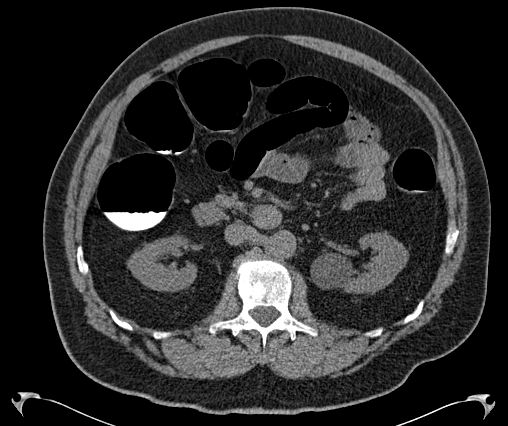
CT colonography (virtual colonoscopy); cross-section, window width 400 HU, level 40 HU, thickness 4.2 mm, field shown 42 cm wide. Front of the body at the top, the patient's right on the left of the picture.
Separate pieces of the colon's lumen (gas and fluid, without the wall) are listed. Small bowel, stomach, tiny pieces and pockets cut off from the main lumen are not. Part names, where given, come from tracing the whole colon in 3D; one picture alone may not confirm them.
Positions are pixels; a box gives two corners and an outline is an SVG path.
Patient supine (face up): fluid settles along the back wall.
Height: about 8 cm above the top of the iliac crests. Colon lumen: 4 pieces.
Ascending colon, on the patient's right, at x1=99 y1=155 x2=173 y2=230: 5.0 cm wide, 25% of it is fluid, tagged (440 HU), up to 18 mm deep, fluid at x1=104 y1=209 x2=165 y2=230. Transverse colon near the right colic (hepatic) flexure, on the patient's right, at x1=126 y1=83 x2=191 y2=152: 4.4 cm wide, gas-filled; some tagged residue lies along the wall. Transverse colon, on the patient's right, at x1=180 y1=59 x2=249 y2=128: 4.7 cm wide, gas only. Descending colon, on the patient's left, at x1=394 y1=150 x2=434 y2=189: 2.9 cm wide, gas-filled, no fluid.
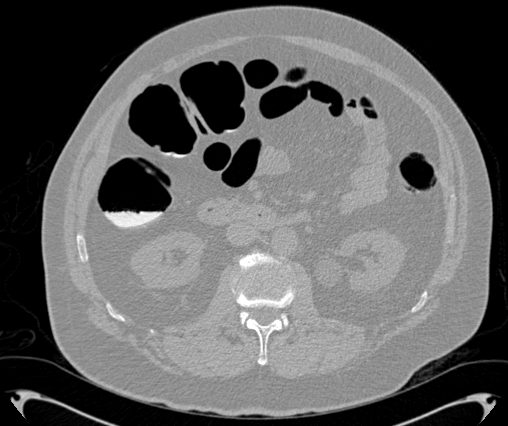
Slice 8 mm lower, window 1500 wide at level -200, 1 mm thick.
Colon lumen: 4 pieces.
Ascending colon, on the patient's right, at x1=98 y1=158 x2=170 y2=229: 4.9 cm wide, about 20% fluid, tagged bright, near 430 HU, up to 17 mm deep, fluid at x1=104 y1=209 x2=162 y2=229. Transverse colon near the right colic (hepatic) flexure, on the patient's right, at x1=129 y1=84 x2=195 y2=157: 4.2 cm wide, a little fluid, tagged (430 HU), up to 6 mm deep, fluid at x1=165 y1=151 x2=183 y2=157. Transverse colon, on the patient's right, at x1=180 y1=61 x2=243 y2=132: 4.1 cm wide, gas only. Descending colon, on the patient's left, at x1=400 y1=153 x2=432 y2=188: 2.2 cm wide, filled with gas.
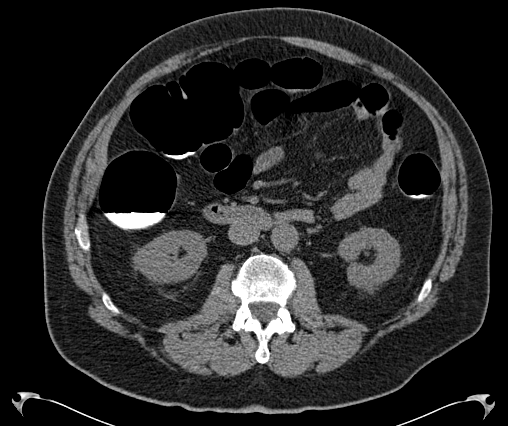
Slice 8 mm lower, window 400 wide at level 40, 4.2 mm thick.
Colon lumen: 3 pieces.
Ascending colon, on the patient's right, at x1=100 y1=152 x2=175 y2=229: 5.8 cm wide, 20% of it is fluid, contrast-tagged, about 430 HU, up to 17 mm deep, fluid at x1=105 y1=209 x2=164 y2=229. Transverse colon near the right colic (hepatic) flexure, on the patient's right, at outline M206 63L227 69L241 104L240 123L231 124L224 137L206 142L201 139L191 154L170 157L137 128L131 116L132 104L155 86L162 87L174 101L168 85L171 83L177 85L180 98L189 103V95L180 81L182 78L187 86L188 73Z: 4.1 cm wide, under 5% fluid, tagged (420 HU), up to 7 mm deep, fluid at x1=168 y1=150 x2=193 y2=158. Descending colon, on the patient's left, at x1=400 y1=155 x2=438 y2=194: 2.8 cm wide, gas-filled; some tagged residue lies along the wall.